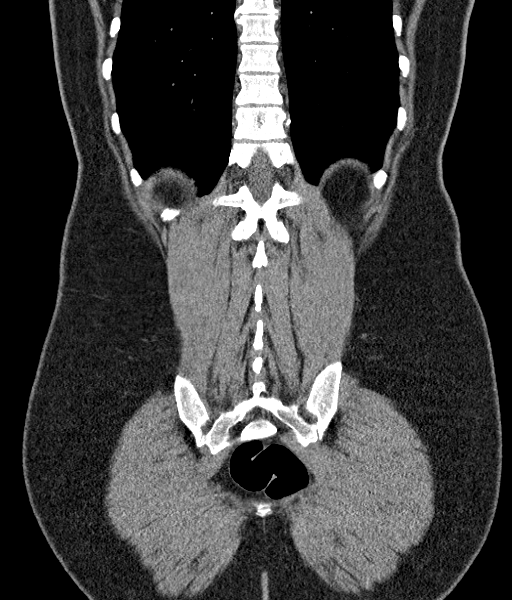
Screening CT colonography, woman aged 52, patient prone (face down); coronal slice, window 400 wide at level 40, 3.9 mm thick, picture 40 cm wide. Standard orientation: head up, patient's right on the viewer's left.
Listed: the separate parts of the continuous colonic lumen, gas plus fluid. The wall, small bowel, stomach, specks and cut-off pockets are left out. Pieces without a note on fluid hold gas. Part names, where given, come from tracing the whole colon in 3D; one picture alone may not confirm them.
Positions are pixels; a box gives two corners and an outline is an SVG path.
Colon lumen: one piece.
Sigmoid colon near the rectum, near the midline, at x1=231 y1=442 x2=306 y2=497: 2.1 cm wide.